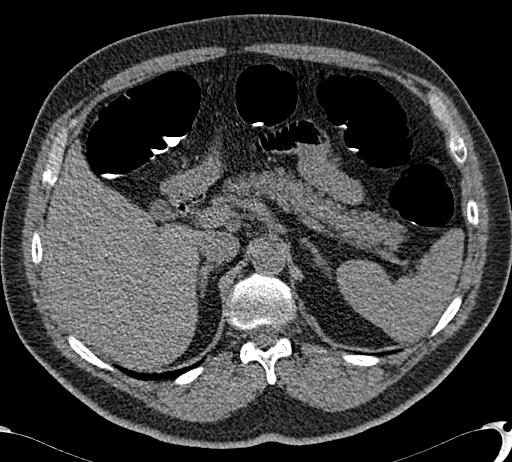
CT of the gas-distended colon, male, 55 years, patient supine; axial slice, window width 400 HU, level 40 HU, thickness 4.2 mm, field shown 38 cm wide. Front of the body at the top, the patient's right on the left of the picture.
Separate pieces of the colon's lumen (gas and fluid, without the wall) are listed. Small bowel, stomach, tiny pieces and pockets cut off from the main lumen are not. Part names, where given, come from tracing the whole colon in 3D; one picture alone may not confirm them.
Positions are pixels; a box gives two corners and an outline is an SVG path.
The slice lies about 17 cm above the top of the iliac crests. 4 separate pieces of colon lumen.
Right colic (hepatic) flexure running into the ascending colon, on the patient's right, at outline M174 72L190 77L198 88V105L189 128L174 145H168L162 133L159 138L165 147L150 145L151 155L145 153L142 163L120 175H100L91 163L88 148L102 110L121 97L131 102L130 90Z: 4.3 cm wide, under 5% fluid, tagged (1340 HU), up to 8 mm deep, fluid at x1=164 y1=135 x2=181 y2=145 and x1=100 y1=170 x2=118 y2=177. Transverse colon, near the midline, at x1=237 y1=66 x2=296 y2=123: 3.7 cm wide, gas-filled, no fluid. Transverse colon near the splenic flexure, on the patient's left, at outline M357 77L378 85L403 113L401 126L406 134L402 139L410 145L402 161L378 165L359 156L361 149L347 143L350 120L346 117L337 123L330 117L323 98L327 81L342 78L346 89Z: 3.9 cm wide, filled with gas. Descending colon running into the splenic flexure, on the patient's left, at x1=391 y1=166 x2=452 y2=225: 3.6 cm wide, gas-filled, no fluid.
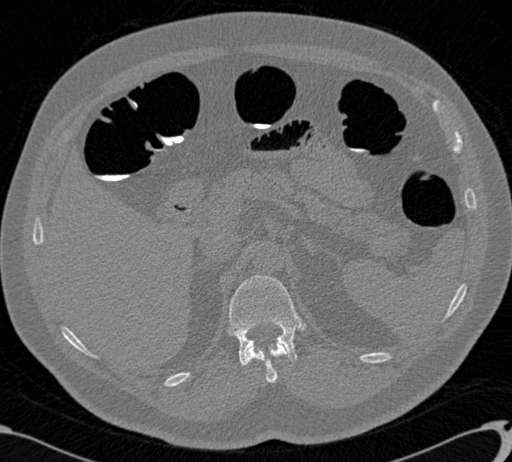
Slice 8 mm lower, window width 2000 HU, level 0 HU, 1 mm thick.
4 separate pieces of colon lumen.
Right colic (hepatic) flexure running into the ascending colon, on the patient's right, at outline M169 73L183 75L197 91L194 124L182 130L183 139L179 142L166 144L157 131L154 135L161 147H154L146 139L144 149L152 152L149 162L129 176L118 180L95 177L86 161L85 146L96 120L113 122L102 110L112 111L111 104L125 98L136 111L138 103L128 94Z: 4.2 cm wide, about 5% fluid, contrast-tagged, about 1290 HU, up to 6 mm deep, fluid at x1=161 y1=134 x2=183 y2=144 and x1=94 y1=173 x2=129 y2=180. Transverse colon, near the midline, at x1=235 y1=66 x2=295 y2=123: 3.8 cm wide, gas, with bright residue at its wall. Transverse colon near the splenic flexure, on the patient's left, at x1=339 y1=80 x2=405 y2=154: 3.8 cm wide, gas, with bright residue at its wall. Descending colon running into the splenic flexure, on the patient's left, at x1=402 y1=173 x2=454 y2=225: 3.4 cm wide, no fluid.
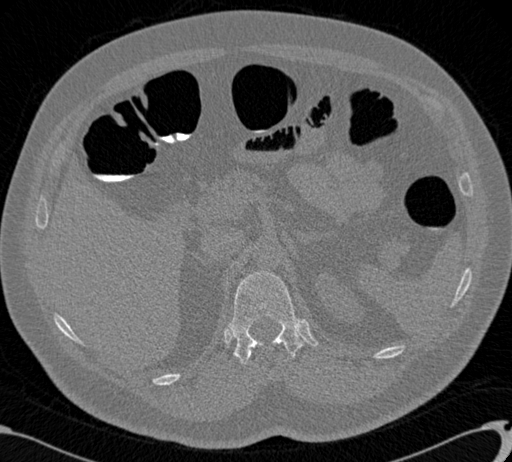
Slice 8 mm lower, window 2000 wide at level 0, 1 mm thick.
5 separate pieces of colon lumen.
Right colic (hepatic) flexure running into the ascending colon, on the patient's right, at outline M125 101L129 102L152 136L154 140L140 129L137 132L140 140L155 154L153 160L146 162L142 170L132 177L102 180L94 176L88 164L90 158L84 147V138L92 123L103 116L108 115L118 126L126 127L128 124L124 117L114 109Z: 4.0 cm wide, about 5% fluid, contrast-tagged, about 1150 HU, up to 7 mm deep, fluid at x1=94 y1=173 x2=133 y2=181. Right colic (hepatic) flexure, on the patient's right, at x1=132 y1=71 x2=200 y2=142: 3.8 cm wide, fluid fills about 5%, tagged (1440 HU), up to 8 mm deep, fluid at x1=161 y1=132 x2=189 y2=142. Transverse colon, near the midline, at x1=232 y1=65 x2=295 y2=129: 4.0 cm wide, gas only. Transverse colon near the splenic flexure, on the patient's left, at x1=350 y1=89 x2=396 y2=144: 2.8 cm wide, no fluid. Descending colon near the splenic flexure, on the patient's left, at x1=405 y1=177 x2=454 y2=225: 3.4 cm wide, gas-filled, no fluid.